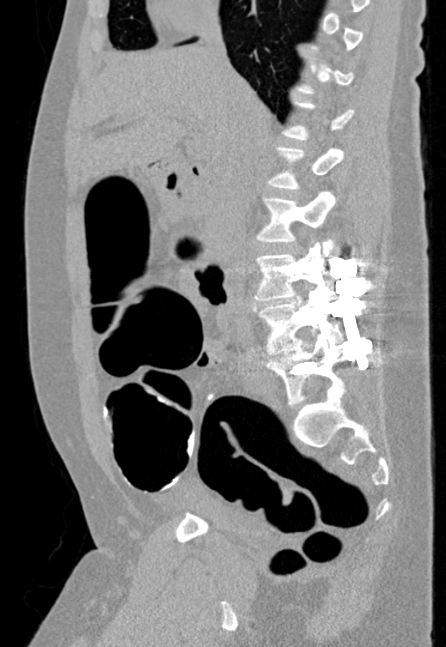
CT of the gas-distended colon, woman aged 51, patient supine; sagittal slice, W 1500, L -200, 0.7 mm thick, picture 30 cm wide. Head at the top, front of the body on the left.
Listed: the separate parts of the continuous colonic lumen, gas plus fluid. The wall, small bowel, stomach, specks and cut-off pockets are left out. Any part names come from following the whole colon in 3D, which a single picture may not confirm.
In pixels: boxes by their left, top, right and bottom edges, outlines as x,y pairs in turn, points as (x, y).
The plane lies 2 cm right of the midline. 9 separate pieces of colon lumen.
1. Colonic loop: (l=85, t=177, r=149, b=303); 4.2 cm wide; filled with gas.
2. Colonic loop: (l=92, t=306, r=116, b=332); 1.3 cm wide; gas-filled, no fluid.
3. Colonic loop: (l=99, t=288, r=202, b=376); 4.9 cm wide; gas only.
4. Colonic loop: (l=107, t=383, r=193, b=491); 5.2 cm wide; a little fluid, contrast-tagged, about 990 HU, up to 5 mm deep, fluid at (l=186, t=434, r=193, b=454) and (l=161, t=472, r=182, b=488).
5. Colonic loop: outline (150,370,174,375,183,381,190,394,189,408,185,408,143,381); 1.5 cm wide; gas only.
6. Colonic loop: (l=177, t=240, r=196, b=258); 1.0 cm wide; gas only.
7. Colonic loop: outline (223,397,246,398,273,412,289,444,303,458,316,462,322,470,360,492,367,508,363,521,350,526,325,523,312,491,244,451,230,424,223,420,218,424,234,449,231,457,243,456,265,472,277,484,283,507,293,501,295,492,306,496,313,509,313,525,303,531,283,531,267,519,262,506,248,509,240,497,230,501,205,483,198,470,201,428,209,406); 3.0 cm wide; gas only.
8. Rectum: (l=270, t=550, r=305, b=574); 1.6 cm wide; gas only.
9. Colonic loop: (l=303, t=532, r=340, b=561); 1.9 cm wide; filled with gas.